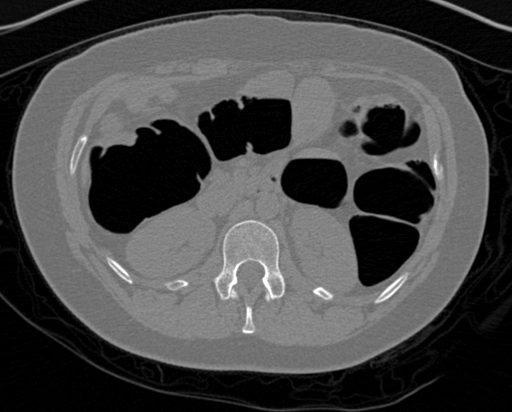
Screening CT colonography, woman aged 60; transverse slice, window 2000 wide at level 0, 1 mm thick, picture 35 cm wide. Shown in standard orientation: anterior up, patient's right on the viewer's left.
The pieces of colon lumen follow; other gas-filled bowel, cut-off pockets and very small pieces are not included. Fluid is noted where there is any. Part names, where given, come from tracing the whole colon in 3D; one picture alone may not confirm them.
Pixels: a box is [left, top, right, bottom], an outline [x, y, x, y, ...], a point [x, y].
Patient prone (face down): fluid settles along the front wall.
The slice lies about 11 cm above the iliac crests. 8 separate pieces of colon lumen.
1. Colonic loop, on the patient's right: [89, 120, 210, 232]; 5.0 cm wide.
2. Colonic loop, near the midline: outline [276, 71, 288, 73, 293, 82, 288, 143, 260, 153, 247, 141, 244, 153, 219, 159, 198, 125, 200, 115, 207, 112, 210, 120, 214, 120, 212, 109, 217, 104, 234, 101, 249, 82]; 4.2 cm wide; about 25% fluid, untagged (40 HU), up to 27 mm deep, fluid at [235, 71, 293, 109].
3. Colonic loop, on the patient's left: [281, 151, 346, 207]; 3.6 cm wide; about 10% fluid, not tagged, about 80 HU, up to 7 mm deep, fluid at [292, 151, 337, 160].
4. Colonic loop, on the patient's left: [344, 122, 356, 134]; 0.7 cm wide.
5. Colonic loop, on the patient's left: [349, 216, 418, 285]; 3.7 cm wide.
6. Colonic loop, on the patient's left: [354, 168, 432, 222]; 3.2 cm wide.
7. Colonic loop, on the patient's left: [363, 106, 419, 154]; 2.4 cm wide.
8. Colonic loop, on the patient's left: outline [411, 161, 414, 162, 416, 165, 422, 162, 427, 165, 433, 178, 434, 188, 432, 188, 412, 167, 407, 164]; 0.8 cm wide.